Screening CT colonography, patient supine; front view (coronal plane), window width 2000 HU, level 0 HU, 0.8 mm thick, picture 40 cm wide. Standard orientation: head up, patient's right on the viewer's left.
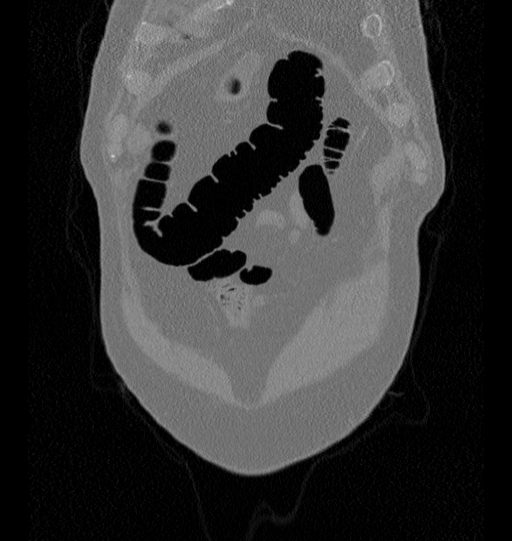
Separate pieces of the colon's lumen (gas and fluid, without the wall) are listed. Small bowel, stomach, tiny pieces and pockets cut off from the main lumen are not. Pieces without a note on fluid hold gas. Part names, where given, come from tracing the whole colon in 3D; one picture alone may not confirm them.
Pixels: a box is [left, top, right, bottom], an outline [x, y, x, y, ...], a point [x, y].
3 separate pieces of colon lumen.
1. Transverse colon, across the midline: outline [294, 51, 317, 58, 321, 67, 313, 75, 323, 79, 323, 92, 314, 97, 320, 101, 321, 128, 304, 158, 285, 176, 279, 174, 269, 193, 253, 197, 251, 209, 234, 216, 234, 229, 194, 261, 176, 265, 148, 253, 134, 227, 139, 181, 164, 184, 158, 207, 140, 207, 159, 213, 142, 225, 161, 238, 159, 222, 172, 217, 177, 206, 198, 211, 188, 200, 191, 191, 206, 176, 219, 181, 212, 171, 219, 159, 236, 155, 242, 142, 254, 151, 250, 136, 261, 125, 284, 128, 268, 120, 270, 102, 278, 100, 268, 83, 277, 61]; 3.8 cm wide.
2. Transverse colon, on the patient's right: [145, 163, 168, 179]; 1.2 cm wide.
3. Transverse colon near the right colic (hepatic) flexure, on the patient's right: [153, 141, 174, 160]; 1.4 cm wide.